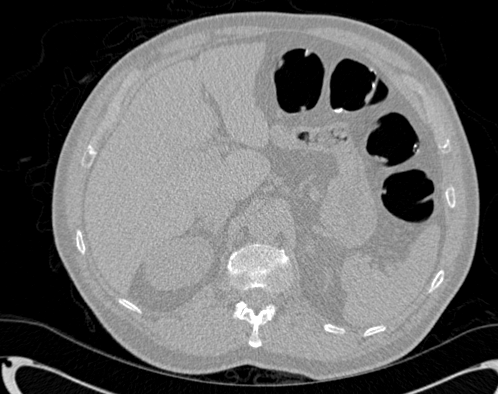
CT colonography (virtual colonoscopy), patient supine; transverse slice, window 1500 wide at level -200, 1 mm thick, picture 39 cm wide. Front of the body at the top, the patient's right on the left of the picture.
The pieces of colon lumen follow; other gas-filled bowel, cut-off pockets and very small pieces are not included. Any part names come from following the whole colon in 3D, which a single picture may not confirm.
Pixels: a box is [left, top, right, bottom], an outline [x, y, x, y, ...], a point [x, y].
Height: about 12 cm above the top of the iliac crests. 5 separate pieces of colon lumen.
1. Transverse colon, on the patient's left: [275, 49, 323, 112]; 3.5 cm wide; gas only.
2. Transverse colon, on the patient's left: [330, 59, 374, 110]; 3.1 cm wide; gas-filled; some tagged residue lies along the wall.
3. Left colic (splenic) flexure, on the patient's left: [367, 113, 417, 165]; 3.0 cm wide; gas only.
4. Transverse colon, on the patient's left: [370, 80, 387, 103]; 0.9 cm wide; gas only.
5. Descending colon near the left colic (splenic) flexure, on the patient's left: [382, 170, 433, 221]; 2.7 cm wide; gas-filled, no fluid.